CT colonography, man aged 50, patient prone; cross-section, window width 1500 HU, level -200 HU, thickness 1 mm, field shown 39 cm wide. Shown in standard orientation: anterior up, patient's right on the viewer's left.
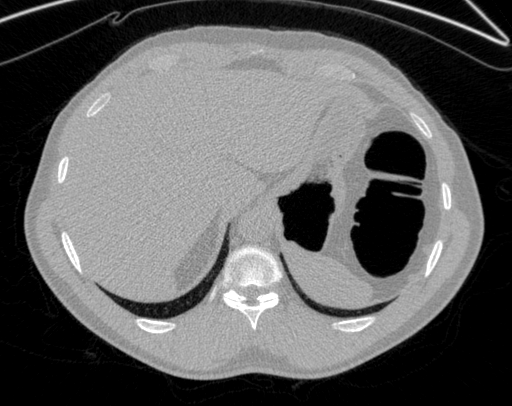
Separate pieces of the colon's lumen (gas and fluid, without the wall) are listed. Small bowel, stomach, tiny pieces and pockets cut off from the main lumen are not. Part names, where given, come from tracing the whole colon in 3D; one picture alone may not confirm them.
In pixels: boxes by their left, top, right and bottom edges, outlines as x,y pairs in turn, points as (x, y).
The slice lies about 20 cm above the top of the iliac crests. The open lumen of the colon shows in 2 places.
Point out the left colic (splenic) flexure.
Descending colon running into the left colic (splenic) flexure, on the patient's left, (l=351, t=180, r=423, b=276), 4.4 cm wide, gas-filled, no fluid; on the patient's left, (l=365, t=132, r=424, b=178), 3.1 cm wide, gas only.
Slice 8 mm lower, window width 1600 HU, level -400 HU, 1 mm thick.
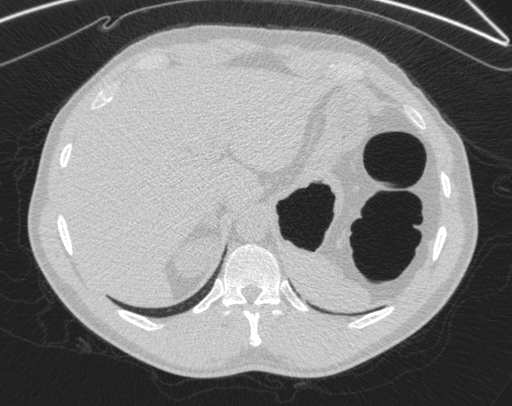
The open lumen of the colon shows in 2 places.
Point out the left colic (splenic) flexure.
Descending colon running into the left colic (splenic) flexure, on the patient's left, (l=350, t=191, r=422, b=280), 4.8 cm wide, gas-filled, no fluid; on the patient's left, (l=364, t=132, r=425, b=187), 3.8 cm wide, gas only.
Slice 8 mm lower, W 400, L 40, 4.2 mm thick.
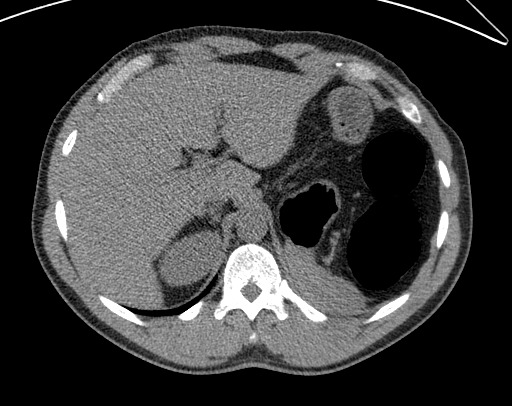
The open lumen of the colon shows in 2 places.
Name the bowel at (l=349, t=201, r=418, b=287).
Descending colon running into the left colic (splenic) flexure, 4.4 cm wide, filled with gas.
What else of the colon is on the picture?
Left colic (splenic) flexure running into the transverse colon, on the patient's left, (l=364, t=133, r=423, b=193), 4.3 cm wide, filled with gas.